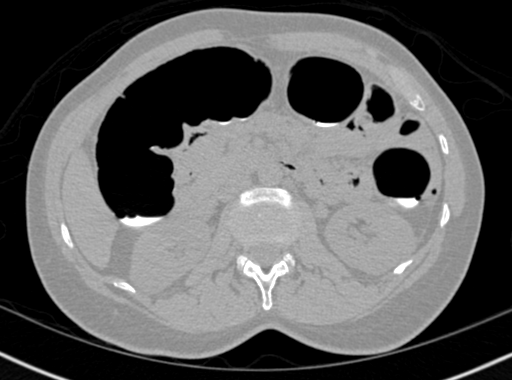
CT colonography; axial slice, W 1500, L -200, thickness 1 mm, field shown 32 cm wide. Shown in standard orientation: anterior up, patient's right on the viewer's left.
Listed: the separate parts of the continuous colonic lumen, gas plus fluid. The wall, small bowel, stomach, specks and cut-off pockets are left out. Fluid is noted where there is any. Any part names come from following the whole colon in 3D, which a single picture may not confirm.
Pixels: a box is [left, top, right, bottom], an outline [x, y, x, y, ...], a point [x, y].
Patient supine (face up): fluid settles along the posterior wall.
Height: about 9 cm above the iliac crests. 3 separate pieces of colon lumen.
| Part | Side | Place | Width | Content |
| --- | --- | --- | --- | --- |
| stretch from the transverse colon to the ascending colon | on the patient's right | outline [217, 47, 240, 50, 255, 62, 263, 63, 270, 74, 266, 97, 247, 116, 222, 125, 206, 123, 205, 118, 196, 125, 183, 121, 180, 142, 170, 147, 151, 145, 150, 151, 171, 162, 173, 202, 158, 220, 140, 226, 125, 224, 106, 202, 98, 179, 96, 148, 108, 111, 119, 97, 126, 97, 124, 91, 130, 85, 149, 72, 189, 52] | 4.8 cm | under 5% fluid, contrast-tagged, about 880 HU, up to 8 mm deep, fluid at [205, 116, 239, 125] and [121, 214, 161, 226] |
| transverse colon | on the patient's left | [288, 57, 362, 126] | 4.0 cm | a little fluid, tagged (600 HU), up to 5 mm deep, fluid at [312, 119, 339, 126] |
| descending colon | on the patient's left | [373, 149, 429, 207] | 3.2 cm | fluid fills about 10%, tagged bright, near 790 HU, up to 8 mm deep, fluid at [388, 196, 417, 207] |
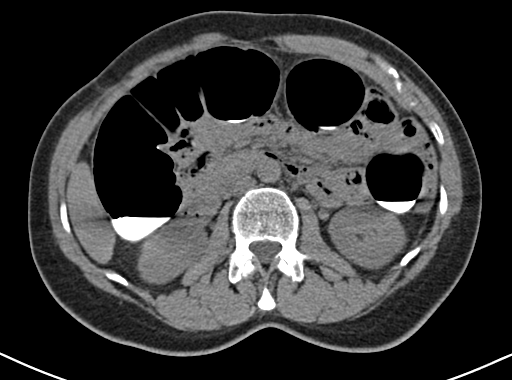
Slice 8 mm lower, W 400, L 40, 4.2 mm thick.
6 separate pieces of colon lumen.
| Part | Side | Place | Width | Content |
| --- | --- | --- | --- | --- |
| ascending colon near the hepatic flexure | on the patient's right | [95, 97, 180, 238] | 4.7 cm | about 10% fluid, tagged (970 HU), up to 15 mm deep, fluid at [112, 215, 168, 238] |
| hepatic flexure | on the patient's right | outline [151, 78, 166, 95, 177, 118, 177, 123, 172, 125, 167, 124, 134, 93, 141, 84] | 1.4 cm | gas |
| hepatic flexure | on the patient's right | outline [189, 60, 192, 60, 193, 63, 193, 88, 201, 108, 200, 113, 193, 119, 186, 118, 183, 115, 178, 105, 165, 90, 159, 77, 159, 74, 166, 69, 177, 64, 185, 64] | 1.9 cm | gas |
| transverse colon running into the hepatic flexure | near the midline | [197, 48, 277, 122] | 3.9 cm | gas |
| transverse colon | on the patient's left | [287, 60, 362, 129] | 3.9 cm | a little fluid, contrast-tagged, about 300 HU, up to 3 mm deep, fluid at [318, 125, 334, 129] |
| descending colon | on the patient's left | [367, 156, 419, 212] | 3.0 cm | about 15% fluid, contrast-tagged, about 990 HU, up to 9 mm deep, fluid at [377, 198, 414, 212] |
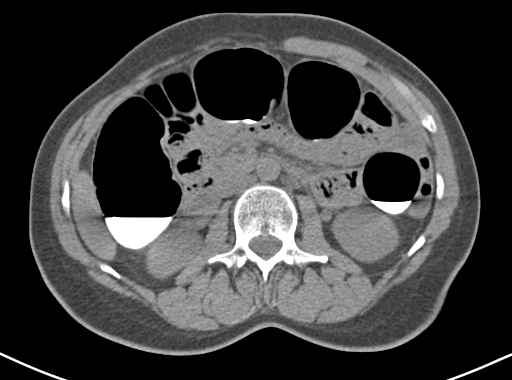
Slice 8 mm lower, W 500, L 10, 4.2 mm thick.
6 separate pieces of colon lumen.
| Part | Side | Place | Width | Content |
| --- | --- | --- | --- | --- |
| hepatic flexure running into the ascending colon | on the patient's right | [94, 98, 179, 247] | 4.6 cm | 15% of it is fluid, tagged bright, near 980 HU, up to 21 mm deep, fluid at [106, 214, 170, 247] |
| hepatic flexure | on the patient's right | [148, 88, 169, 112] | 0.8 cm | gas |
| hepatic flexure | on the patient's right | [165, 77, 193, 108] | 1.4 cm | gas |
| transverse colon | near the midline | [195, 49, 281, 123] | 4.3 cm | a little fluid, contrast-tagged, about 310 HU, up to 4 mm deep, fluid at [235, 117, 258, 123] |
| transverse colon | on the patient's left | [289, 63, 358, 136] | 4.1 cm | gas |
| descending colon | on the patient's left | [365, 154, 417, 213] | 3.2 cm | about 15% fluid, tagged bright, near 1030 HU, up to 10 mm deep, fluid at [371, 198, 409, 213] |